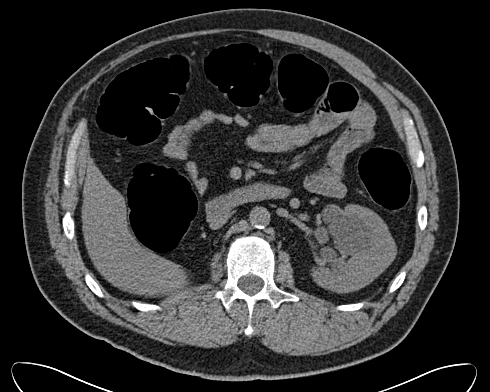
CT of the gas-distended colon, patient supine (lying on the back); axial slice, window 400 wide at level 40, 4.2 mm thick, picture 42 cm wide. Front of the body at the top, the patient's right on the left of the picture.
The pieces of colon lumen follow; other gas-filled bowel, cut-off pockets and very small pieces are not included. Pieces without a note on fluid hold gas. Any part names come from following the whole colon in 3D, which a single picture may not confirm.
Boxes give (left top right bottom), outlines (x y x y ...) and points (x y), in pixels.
Height: about 10 cm above the top of the iliac crests. Colon lumen: 6 pieces.
| Part | Side | Place | Width |
| --- | --- | --- | --- |
| transverse colon running into the right colic (hepatic) flexure | on the patient's right | outline (175 57 186 62 187 76 180 91 167 92 177 97 173 110 162 117 152 106 143 106 159 122 159 131 153 139 134 143 127 133 112 133 112 128 106 130 100 126 98 110 105 108 102 97 118 76 156 59 166 59 176 73 172 61) | 3.6 cm |
| ascending colon near the right colic (hepatic) flexure | on the patient's right | (128 168 196 250) | 4.8 cm |
| ascending colon near the right colic (hepatic) flexure | on the patient's right | (138 166 155 172) | 0.5 cm |
| transverse colon | near the midline | (209 45 270 105) | 3.2 cm |
| transverse colon | on the patient's left | (279 55 326 111) | 3.6 cm |
| descending colon | on the patient's left | (359 149 409 207) | 3.4 cm |